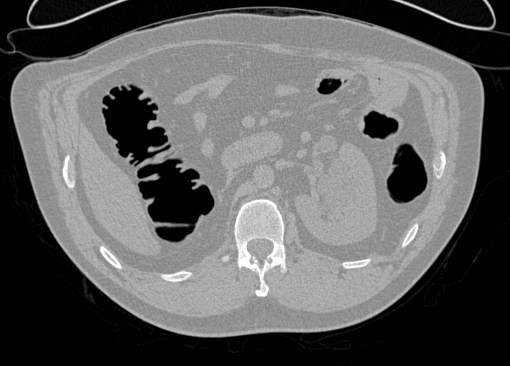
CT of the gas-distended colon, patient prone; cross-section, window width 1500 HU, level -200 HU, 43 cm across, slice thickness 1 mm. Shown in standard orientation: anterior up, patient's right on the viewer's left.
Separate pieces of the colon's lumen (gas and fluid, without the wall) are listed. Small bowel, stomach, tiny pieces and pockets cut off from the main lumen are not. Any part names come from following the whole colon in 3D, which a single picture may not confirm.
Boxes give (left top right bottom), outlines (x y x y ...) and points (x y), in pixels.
Height: about 10 cm above the top of the iliac crests. Colon lumen: 3 pieces.
| Part | Side | Place | Width | Content |
| --- | --- | --- | --- | --- |
| right colic (hepatic) flexure | on the patient's right | outline (130 86 141 91 137 96 139 101 149 99 146 104 157 107 151 110 155 118 147 121 146 128 162 128 162 134 166 136 166 141 159 145 149 145 146 151 152 153 169 146 135 165 139 160 130 162 134 159 131 151 126 156 119 153 120 149 116 145 118 140 108 132 103 113 103 109 109 108 103 102 104 97 114 100 116 97 110 92 113 88 117 87 121 91 124 87 130 91) | 3.5 cm | filled with gas |
| right colic (hepatic) flexure running into the ascending colon | on the patient's right | outline (167 160 180 161 174 166 180 168 180 173 194 170 198 177 190 180 195 183 190 188 195 190 206 186 213 200 209 211 201 213 192 224 192 230 179 240 163 238 156 229 188 227 192 224 153 220 148 207 155 197 144 198 139 186 140 182 155 181 160 177 157 172 139 177 141 168) | 3.5 cm | gas-filled, no fluid |
| descending colon | on the patient's left | (387 144 426 201) | 2.9 cm | gas-filled, no fluid |